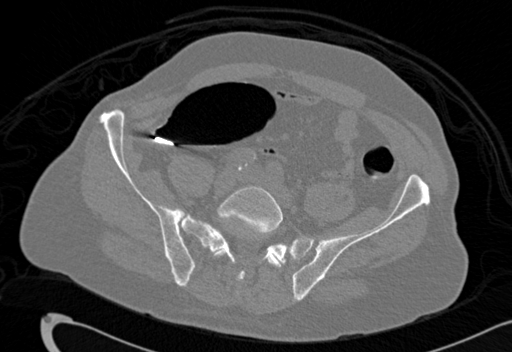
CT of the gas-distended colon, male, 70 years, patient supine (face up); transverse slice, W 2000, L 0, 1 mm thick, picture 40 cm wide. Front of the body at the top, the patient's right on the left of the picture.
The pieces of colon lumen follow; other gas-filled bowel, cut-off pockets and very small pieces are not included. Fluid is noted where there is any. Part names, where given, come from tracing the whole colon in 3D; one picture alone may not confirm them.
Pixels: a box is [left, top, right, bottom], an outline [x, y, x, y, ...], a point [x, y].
Height: about 5 cm below the iliac crests. The open lumen of the colon shows in 2 places.
1. Cecum, on the patient's right: [156, 83, 275, 145]; 4.6 cm wide; gas-filled; some tagged residue lies along the wall.
2. Junction of the sigmoid and descending colon, on the patient's left: [364, 147, 392, 172]; 1.7 cm wide.